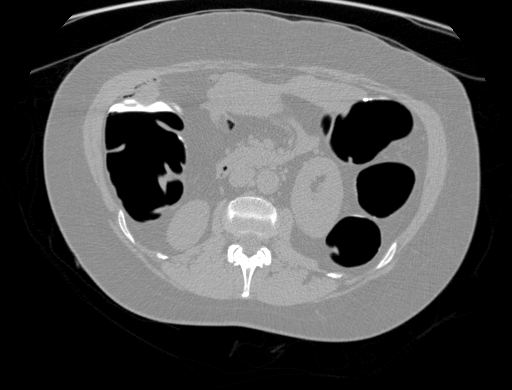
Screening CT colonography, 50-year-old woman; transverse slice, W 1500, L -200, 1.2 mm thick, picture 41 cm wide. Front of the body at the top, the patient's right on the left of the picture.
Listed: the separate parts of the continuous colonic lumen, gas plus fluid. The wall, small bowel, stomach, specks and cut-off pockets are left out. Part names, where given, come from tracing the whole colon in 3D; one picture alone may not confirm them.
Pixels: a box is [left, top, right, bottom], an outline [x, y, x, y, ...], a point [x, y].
Position: prone, as the fluid layers on the front side.
Level: about 9 cm above the iliac crests. The open lumen of the colon shows in 5 places.
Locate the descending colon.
On the patient's left, [326, 217, 379, 266], 3.4 cm wide, gas only.
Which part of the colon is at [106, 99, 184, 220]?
Stretch from the ascending colon to the cecum, 3.7 cm wide, about 10% fluid, tagged (710 HU), up to 13 mm deep, fluid at [109, 99, 178, 114].
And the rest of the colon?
Transverse colon, on the patient's left, [323, 117, 329, 132], 0.6 cm wide, no fluid.
Transverse colon, on the patient's left, [331, 97, 412, 163], 4.0 cm wide, under 5% fluid, tagged (320 HU), up to 5 mm deep, fluid at [361, 97, 377, 102].
Transverse colon, on the patient's left, [357, 163, 414, 217], 3.9 cm wide, no fluid.